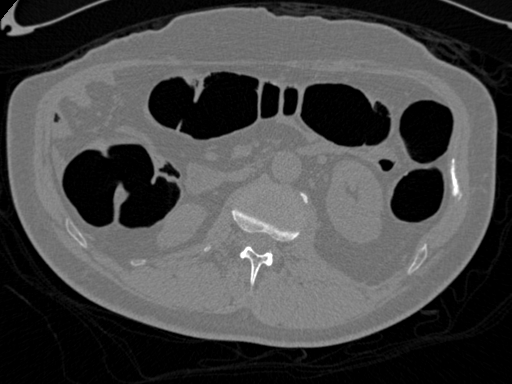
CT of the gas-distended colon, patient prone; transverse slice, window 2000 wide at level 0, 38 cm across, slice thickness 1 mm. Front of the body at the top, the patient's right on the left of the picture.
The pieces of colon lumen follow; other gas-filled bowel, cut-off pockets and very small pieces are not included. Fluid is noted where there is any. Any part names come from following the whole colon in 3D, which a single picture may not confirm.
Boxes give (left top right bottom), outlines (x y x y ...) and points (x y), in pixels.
Level: about 7 cm above the top of the iliac crests. 7 separate pieces of colon lumen.
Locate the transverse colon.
On the patient's right, (149 72 257 138), 4.1 cm wide; near the midline, (261 83 278 117), 1.3 cm wide; near the midline, (284 88 296 114), 0.9 cm wide; on the patient's left, (301 84 389 145), 4.2 cm wide; on the patient's left, (400 101 452 162), 3.7 cm wide.
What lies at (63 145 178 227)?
Cecum, 3.9 cm wide.
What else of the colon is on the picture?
Descending colon, on the patient's left, (391 169 442 221), 3.4 cm wide.